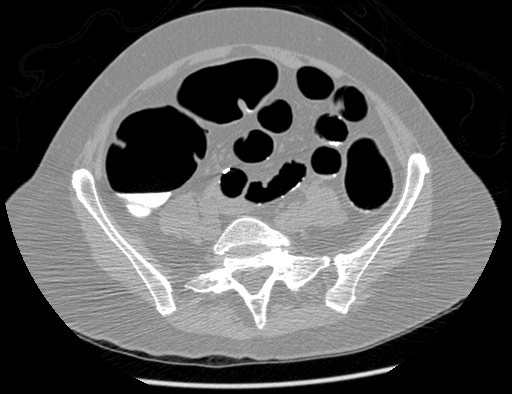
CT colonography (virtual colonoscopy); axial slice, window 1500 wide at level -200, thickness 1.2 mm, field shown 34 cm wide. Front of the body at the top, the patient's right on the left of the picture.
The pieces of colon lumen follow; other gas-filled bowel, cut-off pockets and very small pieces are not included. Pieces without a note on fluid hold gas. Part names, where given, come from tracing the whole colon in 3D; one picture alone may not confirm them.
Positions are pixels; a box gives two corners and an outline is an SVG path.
Patient supine: fluid settles along the back wall.
The slice lies about 2 cm below the top of the iliac crests. The open lumen of the colon shows in 3 places.
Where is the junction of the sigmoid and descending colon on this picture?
On the patient's left, x1=345 y1=139 x2=392 y2=208, 3.1 cm wide.
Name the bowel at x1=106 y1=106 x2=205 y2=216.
Ascending colon near the cecum, 4.6 cm wide, about 10% fluid, tagged (980 HU), up to 18 mm deep, fluid at x1=116 y1=190 x2=171 y2=216.
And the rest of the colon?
Transverse colon, near the midline, x1=178 y1=59 x2=277 y2=123, 3.5 cm wide.